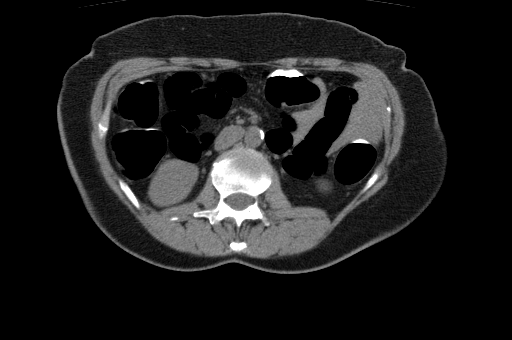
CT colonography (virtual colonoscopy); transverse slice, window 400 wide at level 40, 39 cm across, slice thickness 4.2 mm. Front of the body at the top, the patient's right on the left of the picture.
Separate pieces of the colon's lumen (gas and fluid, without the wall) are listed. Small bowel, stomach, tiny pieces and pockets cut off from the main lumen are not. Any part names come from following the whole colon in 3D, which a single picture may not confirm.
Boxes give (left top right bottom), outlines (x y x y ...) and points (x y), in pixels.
The fluid lies against the front wall of the bowel, so the patient is prone (face down).
The slice lies about 8 cm above the iliac crests. The open lumen of the colon shows in 4 places.
| Part | Side | Place | Width | Content |
| --- | --- | --- | --- | --- |
| ascending colon | on the patient's right | (118 131 164 174) | 2.9 cm | no fluid |
| transverse colon | on the patient's right | (119 84 157 125) | 2.3 cm | filled with gas |
| transverse colon | on the patient's left | (268 70 317 104) | 2.2 cm | 15% of it is fluid, tagged bright, near 1140 HU, up to 7 mm deep, fluid at (271 70 301 78) |
| descending colon | on the patient's left | (336 141 374 181) | 2.4 cm | filled with gas |